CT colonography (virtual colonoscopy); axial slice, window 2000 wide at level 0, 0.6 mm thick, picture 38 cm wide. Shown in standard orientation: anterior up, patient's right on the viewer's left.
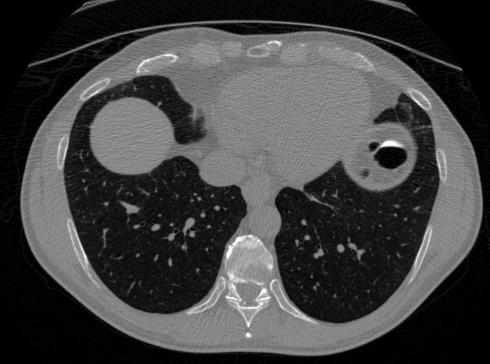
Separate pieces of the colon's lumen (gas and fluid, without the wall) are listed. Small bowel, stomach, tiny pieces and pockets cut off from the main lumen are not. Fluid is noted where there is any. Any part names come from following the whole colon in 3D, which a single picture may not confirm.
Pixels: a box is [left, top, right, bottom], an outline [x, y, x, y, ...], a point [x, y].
Position: prone, as the fluid layers on the anterior side.
The slice lies about 22 cm above the iliac crests. The open lumen of the colon shows in one place.
| Part | Side | Place | Width | Content |
| --- | --- | --- | --- | --- |
| colonic loop | on the patient's left | [375, 140, 405, 168] | 2.0 cm | about 25% fluid, tagged (870 HU), up to 7 mm deep, fluid at [380, 140, 402, 148] |
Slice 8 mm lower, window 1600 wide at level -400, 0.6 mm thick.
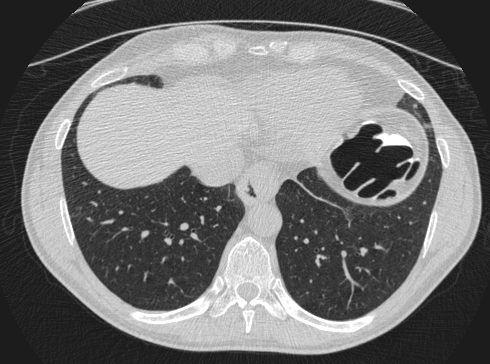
The open lumen of the colon shows in 2 places.
| Part | Side | Place | Width | Content |
| --- | --- | --- | --- | --- |
| colonic loop | on the patient's left | outline [371, 124, 381, 129, 372, 135, 373, 140, 381, 134, 399, 135, 410, 144, 412, 153, 394, 166, 399, 168, 409, 163, 401, 176, 390, 180, 373, 195, 360, 196, 358, 193, 377, 179, 373, 176, 352, 190, 347, 188, 345, 179, 361, 163, 356, 161, 341, 177, 333, 166, 331, 155, 345, 140, 354, 138, 362, 127] | 2.9 cm | about 10% fluid, tagged bright, near 930 HU, up to 11 mm deep, fluid at [377, 134, 410, 147] |
| colonic loop | on the patient's left | [406, 162, 418, 178] | 0.4 cm | gas |
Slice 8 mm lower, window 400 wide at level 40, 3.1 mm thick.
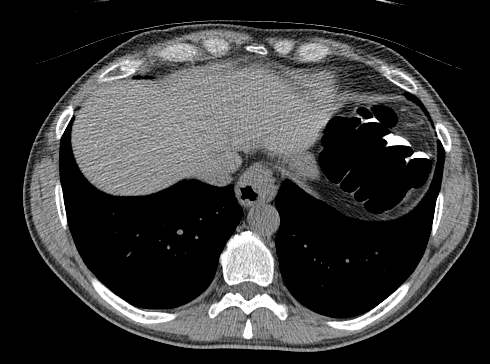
Colon lumen: 2 pieces.
| Part | Side | Place | Width | Content |
| --- | --- | --- | --- | --- |
| colonic loop | on the patient's left | outline [338, 117, 347, 121, 358, 119, 355, 131, 365, 124, 377, 123, 388, 134, 404, 139, 411, 149, 402, 158, 404, 168, 413, 154, 427, 155, 429, 169, 424, 181, 407, 187, 391, 207, 381, 211, 367, 208, 365, 203, 371, 197, 359, 200, 355, 196, 361, 184, 352, 190, 341, 187, 351, 168, 336, 182, 320, 164, 320, 155, 326, 148, 324, 136, 344, 130, 328, 126] | 4.2 cm | about 5% fluid, contrast-tagged, about 910 HU, up to 12 mm deep, fluid at [384, 133, 410, 147] and [411, 152, 428, 160] |
| colonic loop | on the patient's left | outline [379, 107, 383, 107, 391, 111, 393, 114, 395, 120, 390, 126, 381, 121, 375, 115, 373, 110] | 1.1 cm | gas |